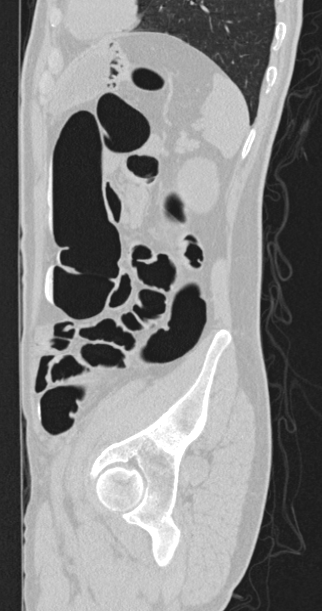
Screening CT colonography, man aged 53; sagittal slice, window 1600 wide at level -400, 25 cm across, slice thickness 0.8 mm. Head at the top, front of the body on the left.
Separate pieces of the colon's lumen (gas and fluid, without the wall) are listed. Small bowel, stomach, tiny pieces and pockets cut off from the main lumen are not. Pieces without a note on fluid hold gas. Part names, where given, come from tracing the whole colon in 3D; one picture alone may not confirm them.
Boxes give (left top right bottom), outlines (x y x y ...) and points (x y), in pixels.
Position: prone, as the fluid layers on the anterior side.
The plane lies 8 cm left of the midline. 6 separate pieces of colon lumen.
1. Sigmoid colon: (41 386 82 433); 2.3 cm wide; gas, with bright residue at its wall.
2. Transverse colon: (45 111 120 318); 4.5 cm wide; fluid fills about 5%, tagged (280 HU), up to 5 mm deep, fluid at (47 163 53 229) and (45 267 53 302).
3. Transverse colon: (97 93 149 151); 3.1 cm wide.
4. Left colic (splenic) flexure: (133 69 162 89); 1.4 cm wide.
5. Descending colon near the sigmoid colon: outline (189 286 197 288 198 297 205 306 205 321 196 342 173 359 145 359 143 350 148 341 159 330 167 332 170 329 168 322 172 316 176 295); 2.6 cm wide.
6. Descending colon: (167 197 182 219); 1.1 cm wide.